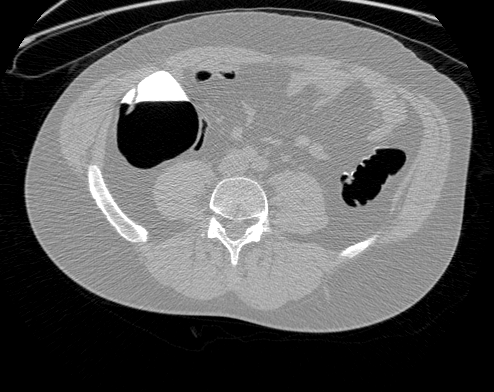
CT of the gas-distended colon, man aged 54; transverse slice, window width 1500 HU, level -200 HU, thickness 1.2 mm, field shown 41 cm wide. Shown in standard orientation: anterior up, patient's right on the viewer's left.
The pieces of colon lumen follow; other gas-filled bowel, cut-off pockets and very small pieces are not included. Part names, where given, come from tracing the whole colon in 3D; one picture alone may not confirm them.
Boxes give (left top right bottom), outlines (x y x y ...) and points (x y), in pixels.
The fluid lies against the anterior wall of the bowel, so the patient is prone.
Height: about 1 cm below the iliac crests. The open lumen of the colon shows in 2 places.
1. Cecum near the ascending colon, on the patient's right: (118 71 197 168); 6.3 cm wide; fluid fills about 25%, contrast-tagged, about 1100 HU, up to 29 mm deep, fluid at (122 71 188 105).
2. Sigmoid-descending junction, on the patient's left: outline (385 146 398 147 404 153 403 164 394 173 387 174 383 183 380 184 378 192 372 198 366 199 363 204 356 198 352 198 355 205 348 204 342 194 344 184 350 185 355 179 353 175 357 171 357 167 359 165 364 167 366 164 363 161 369 160 377 154 377 150 383 150); 2.3 cm wide; gas-filled; some tagged residue lies along the wall.
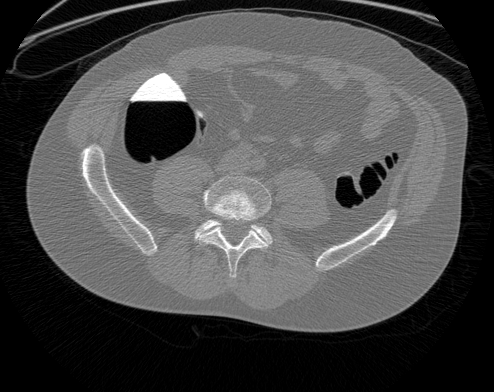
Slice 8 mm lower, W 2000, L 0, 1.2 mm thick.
The open lumen of the colon shows in 3 places.
1. Cecum near the ascending colon, on the patient's right: (125 73 195 162); 5.5 cm wide; 25% of it is fluid, tagged (1120 HU), up to 26 mm deep, fluid at (130 73 185 103).
2. Sigmoid-descending junction, on the patient's left: (336 177 362 207); 1.6 cm wide; no fluid.
3. Sigmoid-descending junction, on the patient's left: outline (376 163 378 163 378 165 382 167 385 172 385 175 383 178 376 171 375 168 373 169 380 182 380 185 375 190 374 193 371 195 370 194 366 198 364 196 360 184 362 176 361 175 366 167 373 169 374 166 372 164); 1.5 cm wide; gas-filled, no fluid.
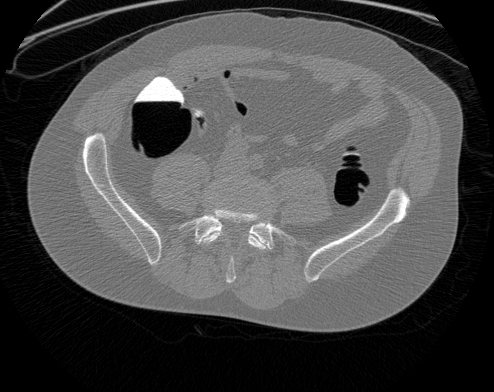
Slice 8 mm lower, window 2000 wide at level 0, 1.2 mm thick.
Colon lumen: 3 pieces.
1. Cecum near the ascending colon, on the patient's right: (132 77 190 157); 4.3 cm wide; 25% of it is fluid, contrast-tagged, about 1100 HU, up to 23 mm deep, fluid at (135 77 182 103).
2. Sigmoid-descending junction, on the patient's left: (334 169 368 205); 1.9 cm wide; no fluid.
3. Sigmoid-descending junction, on the patient's left: (343 156 359 166); 0.7 cm wide; gas-filled; some tagged residue lies along the wall.